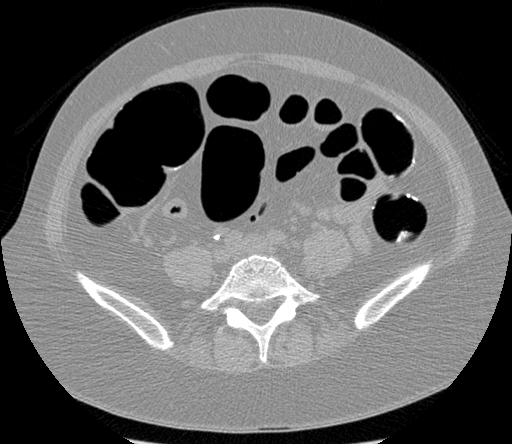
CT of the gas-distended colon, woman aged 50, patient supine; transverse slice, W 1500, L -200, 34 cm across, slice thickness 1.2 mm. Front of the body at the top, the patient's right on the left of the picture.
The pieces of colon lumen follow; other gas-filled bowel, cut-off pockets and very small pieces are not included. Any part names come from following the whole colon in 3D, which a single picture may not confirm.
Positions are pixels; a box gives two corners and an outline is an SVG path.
Level: about 1 cm below the iliac crests. 6 separate pieces of colon lumen.
Ascending colon, on the patient's right, at outline M89 183L97 188L119 213L107 222L104 221L102 223H97L90 220L83 209V199L81 196L82 189Z: 1.8 cm wide, gas-filled, no fluid. Cecum near the ascending colon, on the patient's right, at outline M174 83L187 84L197 95L203 122L201 141L182 163L160 165L165 177L145 203L121 205L88 172V159L100 137L114 127L115 118L127 103L151 88Z: 5.2 cm wide, gas only. Sigmoid colon, near the midline, at x1=201 y1=126 x2=264 y2=221: 4.0 cm wide, no fluid. Sigmoid colon, near the midline, at x1=207 y1=75 x2=269 y2=120: 2.8 cm wide, gas only. Sigmoid colon near the descending colon, on the patient's left, at x1=362 y1=109 x2=412 y2=174: 2.6 cm wide, gas-filled; some tagged residue lies along the wall. Descending colon near the sigmoid colon, on the patient's left, at x1=373 y1=195 x2=426 y2=240: 2.1 cm wide, gas, with bright residue at its wall.